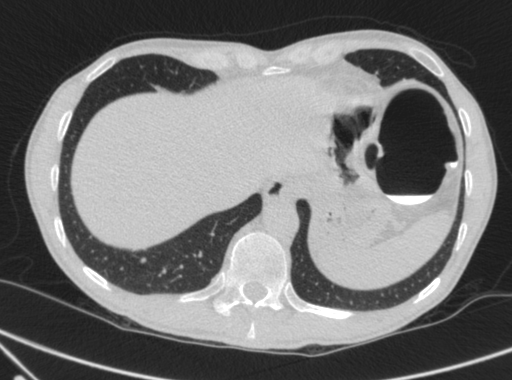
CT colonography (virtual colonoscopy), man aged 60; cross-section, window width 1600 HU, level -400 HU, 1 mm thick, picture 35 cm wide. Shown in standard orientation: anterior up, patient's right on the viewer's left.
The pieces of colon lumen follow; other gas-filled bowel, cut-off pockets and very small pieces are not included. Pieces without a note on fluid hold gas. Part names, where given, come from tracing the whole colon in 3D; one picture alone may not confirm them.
Boxes give (left top right bottom), outlines (x y x y ...) and points (x y), in pixels.
The fluid lies against the posterior wall of the bowel, so the patient is supine (lying on the back).
The slice lies about 19 cm above the iliac crests. Colon lumen: one piece.
1. Left colic (splenic) flexure, on the patient's left: (366 90 456 205); 4.6 cm wide; about 5% fluid, tagged bright, near 760 HU, up to 9 mm deep, fluid at (386 193 432 205).